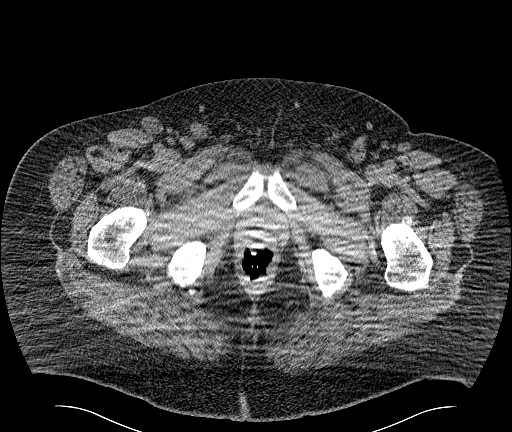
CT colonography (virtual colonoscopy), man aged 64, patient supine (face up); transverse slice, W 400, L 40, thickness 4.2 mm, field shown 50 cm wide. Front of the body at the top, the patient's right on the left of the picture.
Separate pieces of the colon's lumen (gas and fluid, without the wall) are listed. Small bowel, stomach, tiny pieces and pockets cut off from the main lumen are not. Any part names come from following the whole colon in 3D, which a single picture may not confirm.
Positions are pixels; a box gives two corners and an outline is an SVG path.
Level: about 21 cm below the top of the iliac crests. One piece of colon lumen.
1. Rectum, near the midline: outline M248 250L249 254L253 258L258 254H262L265 251L270 254L269 259H267L263 265L264 269L260 270L257 276L252 277L251 272L246 270L244 267L246 254Z; 1.5 cm wide; gas, with bright residue at its wall.